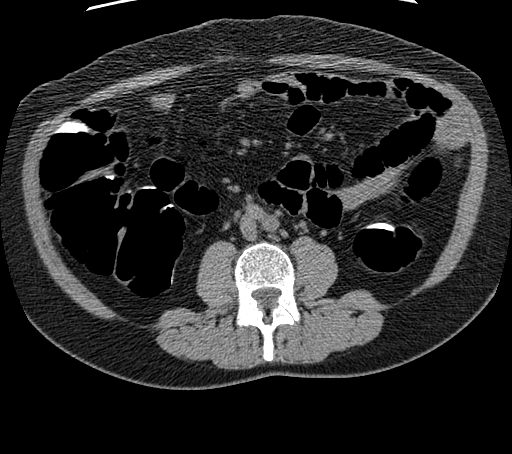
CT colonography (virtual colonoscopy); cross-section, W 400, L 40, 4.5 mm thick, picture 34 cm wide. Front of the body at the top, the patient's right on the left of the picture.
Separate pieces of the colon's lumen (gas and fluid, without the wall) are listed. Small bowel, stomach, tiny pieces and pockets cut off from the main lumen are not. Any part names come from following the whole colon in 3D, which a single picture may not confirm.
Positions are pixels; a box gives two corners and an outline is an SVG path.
The fluid lies against the anterior wall of the bowel, so the patient is prone (face down).
Level: about 4 cm above the top of the iliac crests. 4 separate pieces of colon lumen.
1. Colon, on the patient's right: outline M66 124H82L89 132L85 135L89 139L96 135L104 138L100 145L109 149V160L85 168L62 187H48L42 177L43 159L52 139V132Z; 3.0 cm wide; fluid fills about 10%, tagged bright, near 660 HU, up to 10 mm deep, fluid at x1=51 y1=124 x2=89 y2=138.
2. Colon, on the patient's right: outline M101 178L117 180V186L107 191L113 199V211L129 195L123 207L130 212L135 197L146 187H152L167 199L156 213L161 216L169 208L181 217L183 231L172 236L180 242L179 249L171 264L168 284L161 290L146 294L134 289L131 284L142 269L126 278L118 275L120 250L130 229L129 218L114 234L112 267L108 273L87 265L91 246L83 248L81 259L76 256L53 223V215L69 200L67 195L50 205L54 195Z; 3.4 cm wide; gas-filled; some tagged residue lies along the wall.
3. Colon, on the patient's left: x1=355 y1=229 x2=417 y2=269; 2.2 cm wide; gas-filled; some tagged residue lies along the wall.
4. Colon, on the patient's left: x1=411 y1=164 x2=437 y2=193; 1.4 cm wide; filled with gas.
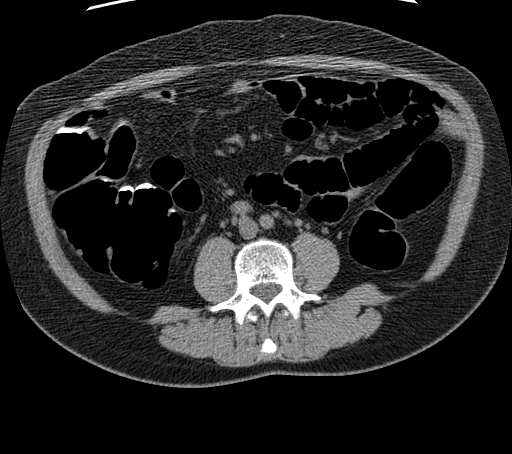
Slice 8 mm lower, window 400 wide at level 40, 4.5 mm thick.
The open lumen of the colon shows in 6 places.
1. Colon, on the patient's right: x1=45 y1=128 x2=102 y2=187; 3.0 cm wide; about 5% fluid, contrast-tagged, about 410 HU, up to 5 mm deep, fluid at x1=56 y1=128 x2=85 y2=135.
2. Colon, on the patient's right: outline M98 181L115 191V207L120 204L123 187L148 184L168 195L170 205L164 216L170 220L175 214L179 219L178 237L170 251L152 259L137 280H127L113 269L117 248L114 240L102 251L106 270L96 268L54 212L60 198Z; 3.7 cm wide; under 5% fluid, tagged (700 HU), fluid at x1=121 y1=184 x2=152 y2=194.
3. Colon, on the patient's right: x1=147 y1=267 x2=163 y2=285; 0.6 cm wide; gas only.
4. Colon, on the patient's left: x1=350 y1=212 x2=404 y2=267; 2.2 cm wide; gas-filled, no fluid.
5. Colon, on the patient's left: x1=378 y1=197 x2=404 y2=215; 0.8 cm wide; gas only.
6. Colon, on the patient's left: outline M429 144L441 146L447 154L446 181L427 202L410 208L391 194L390 189L419 152Z; 2.6 cm wide; filled with gas.
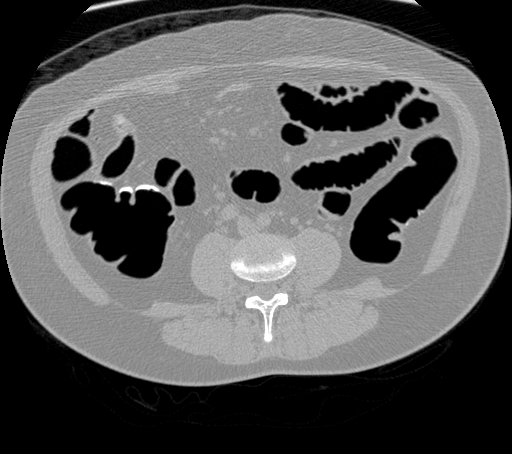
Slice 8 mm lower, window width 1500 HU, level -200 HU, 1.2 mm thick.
3 separate pieces of colon lumen.
1. Colon, on the patient's right: x1=52 y1=137 x2=89 y2=180; 2.2 cm wide; filled with gas.
2. Colon, on the patient's right: outline M84 182L111 187L116 203L121 201V188L151 185L169 203L166 214L173 220L165 232L160 265L152 274L137 277L124 273L118 266L126 253L107 260L95 251L97 240L92 238V230L79 233L72 228L71 220L78 207L65 208L61 200L69 189Z; 3.9 cm wide; a little fluid, contrast-tagged, about 770 HU, fluid at x1=120 y1=185 x2=158 y2=195.
3. Colon, on the patient's left: outline M433 138L449 144L456 160L453 170L428 202L416 209V216H409L404 222L388 218L398 230L386 237L399 243L391 260L359 258L350 244L359 214L399 172L417 164L412 152Z; 2.7 cm wide; gas only.